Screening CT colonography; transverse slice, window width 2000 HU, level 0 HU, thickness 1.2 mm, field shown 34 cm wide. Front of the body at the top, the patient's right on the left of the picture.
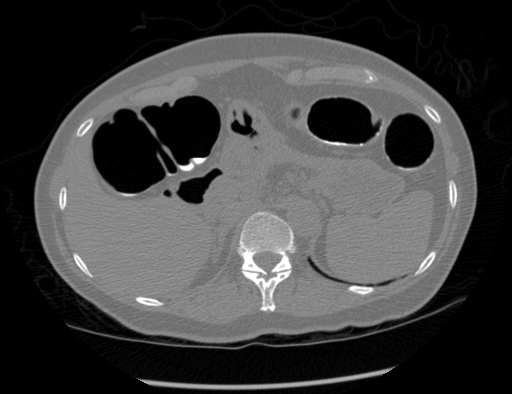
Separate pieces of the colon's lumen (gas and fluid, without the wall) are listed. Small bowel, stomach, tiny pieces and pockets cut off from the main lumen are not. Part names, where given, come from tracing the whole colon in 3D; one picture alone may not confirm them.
Positions are pixels; a box gives two corners and an outline is an SVG path.
Patient supine (lying on the back): fluid settles along the back wall.
Level: about 17 cm above the iliac crests. The open lumen of the colon shows in 4 places.
1. Right colic (hepatic) flexure running into the ascending colon, on the patient's right: outline M123 109L132 111L145 125L176 169L169 171L157 150L155 155L164 176L131 196L121 194L103 177L93 150L98 129L104 123L113 124L115 114Z; 4.1 cm wide; gas only.
2. Right colic (hepatic) flexure, on the patient's right: outline M191 96L207 100L216 109L219 129L206 159L184 170L141 111L149 106L161 107L165 103L172 107L177 100Z; 3.7 cm wide; fluid fills about 5%, tagged bright, near 1030 HU, fluid at x1=179 y1=156 x2=206 y2=170.
3. Left colic (splenic) flexure running into the transverse colon, on the patient's left: x1=308 y1=98 x2=378 y2=146; 3.2 cm wide; 5% of it is fluid, contrast-tagged, about 600 HU, up to 5 mm deep, fluid at x1=320 y1=138 x2=345 y2=145.
4. Descending colon near the left colic (splenic) flexure, on the patient's left: x1=386 y1=114 x2=432 y2=171; 3.1 cm wide; about 5% fluid, up to 5 mm deep, fluid at x1=398 y1=165 x2=419 y2=171.